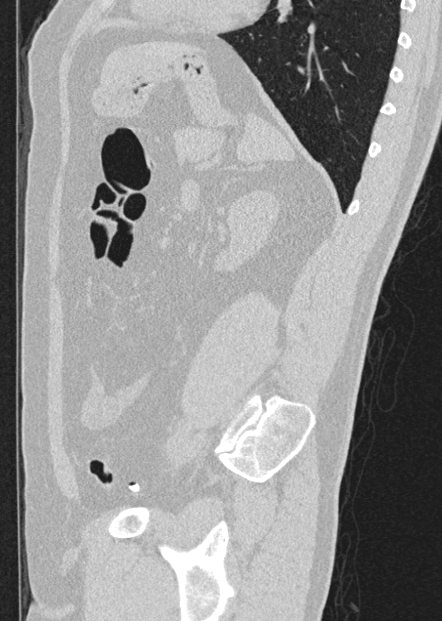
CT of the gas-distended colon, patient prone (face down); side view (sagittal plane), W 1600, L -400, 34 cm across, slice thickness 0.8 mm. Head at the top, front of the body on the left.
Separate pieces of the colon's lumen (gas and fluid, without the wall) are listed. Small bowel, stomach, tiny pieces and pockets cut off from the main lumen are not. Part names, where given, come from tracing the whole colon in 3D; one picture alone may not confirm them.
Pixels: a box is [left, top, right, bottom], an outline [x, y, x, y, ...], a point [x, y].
The plane lies 5 cm left of the midline. Colon lumen: 2 pieces.
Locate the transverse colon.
[102, 128, 149, 193], 3.3 cm wide, gas-filled, no fluid.
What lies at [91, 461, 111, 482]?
Sigmoid colon, 0.9 cm wide, gas only.